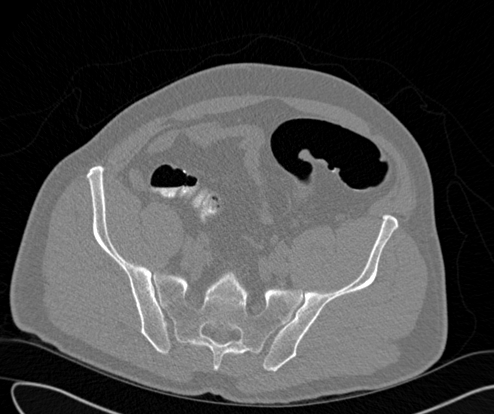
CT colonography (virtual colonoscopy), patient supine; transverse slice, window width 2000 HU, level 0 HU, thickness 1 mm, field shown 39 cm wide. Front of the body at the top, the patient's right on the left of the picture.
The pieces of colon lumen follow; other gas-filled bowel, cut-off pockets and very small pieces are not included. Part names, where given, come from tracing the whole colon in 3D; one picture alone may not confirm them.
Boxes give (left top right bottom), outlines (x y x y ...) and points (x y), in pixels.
The slice lies about 7 cm below the iliac crests. One piece of colon lumen.
1. Sigmoid colon, on the patient's left: outline (297 119 325 121 369 140 379 152 378 160 386 163 382 179 375 185 352 187 342 179 339 167 329 168 324 158 315 157 308 148 297 153 298 159 310 164 307 176 301 179 287 170 275 157 271 138 280 125); 3.2 cm wide; filled with gas.